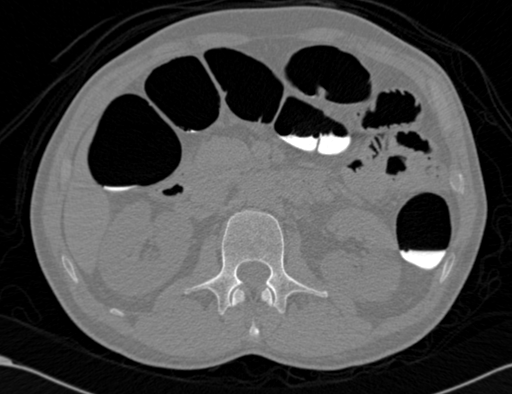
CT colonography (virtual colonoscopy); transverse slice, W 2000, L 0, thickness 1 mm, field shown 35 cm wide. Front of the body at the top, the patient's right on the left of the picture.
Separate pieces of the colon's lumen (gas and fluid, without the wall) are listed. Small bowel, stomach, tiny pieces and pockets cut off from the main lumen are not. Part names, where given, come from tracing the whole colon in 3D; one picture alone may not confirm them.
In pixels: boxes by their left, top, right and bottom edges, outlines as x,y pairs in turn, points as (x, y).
The fluid lies against the back wall of the bowel, so the patient is supine.
Level: about 8 cm above the top of the iliac crests. 6 separate pieces of colon lumen.
1. Ascending colon near the right colic (hepatic) flexure, on the patient's right: (l=88, t=94, r=180, b=191); 5.3 cm wide; under 5% fluid, tagged bright, near 600 HU, up to 5 mm deep, fluid at (l=103, t=184, r=136, b=191).
2. Transverse colon near the right colic (hepatic) flexure, on the patient's right: (l=145, t=56, r=219, b=132); 4.0 cm wide; no fluid.
3. Transverse colon, near the midline: outline (221,48,239,52,263,64,280,82,281,96,270,121,262,121,262,115,256,120,244,119,230,108,226,101,228,91,222,88,204,56,209,50); 3.5 cm wide; gas-filled, no fluid.
4. Transverse colon, on the patient's left: outline (289,97,321,111,324,117,340,124,349,137,346,148,336,154,324,154,299,148,283,140,275,129,275,123); 3.0 cm wide; 40% of it is fluid, tagged (1090 HU), up to 16 mm deep, fluid at (l=280, t=132, r=349, b=154).
5. Transverse colon, on the patient's left: (l=286, t=46, r=369, b=102); 2.9 cm wide; gas only.
6. Descending colon, on the patient's left: (l=397, t=193, r=450, b=269); 3.6 cm wide; about 20% fluid, contrast-tagged, about 1070 HU, up to 15 mm deep, fluid at (l=401, t=248, r=444, b=269).
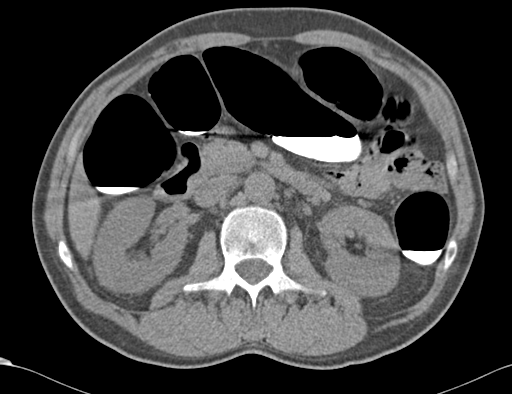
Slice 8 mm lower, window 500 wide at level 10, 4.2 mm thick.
The open lumen of the colon shows in 5 places.
1. Ascending colon near the right colic (hepatic) flexure, on the patient's right: (l=85, t=95, r=173, b=193); 5.3 cm wide; about 5% fluid, tagged bright, near 860 HU, up to 6 mm deep, fluid at (l=96, t=185, r=138, b=193).
2. Transverse colon near the right colic (hepatic) flexure, on the patient's right: (l=150, t=56, r=219, b=134); 3.8 cm wide; a little fluid, tagged bright, near 670 HU, up to 4 mm deep, fluid at (l=181, t=129, r=204, b=134).
3. Transverse colon, near the midline: outline (214,48,243,51,277,68,310,99,353,128,357,137,355,156,324,160,296,153,273,139,274,127,268,133,239,120,227,108,204,58,204,53); 4.4 cm wide; fluid fills about 20%, tagged bright, near 1070 HU, up to 19 mm deep, fluid at (l=273, t=133, r=357, b=160).
4. Transverse colon, on the patient's left: (l=301, t=48, r=380, b=117); 3.4 cm wide; no fluid.
5. Descending colon, on the patient's left: (l=396, t=193, r=447, b=263); 3.5 cm wide; about 15% fluid, tagged bright, near 1080 HU, up to 11 mm deep, fluid at (l=404, t=248, r=440, b=263).
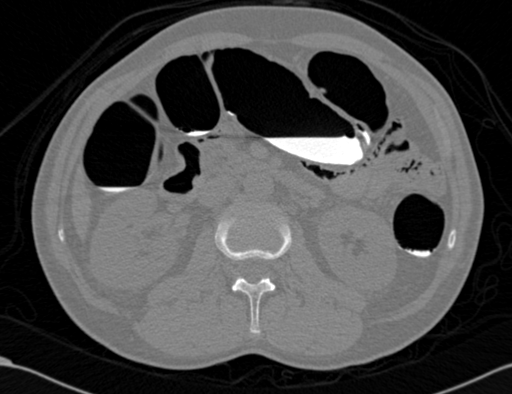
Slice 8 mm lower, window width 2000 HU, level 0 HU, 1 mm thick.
Colon lumen: 6 pieces.
1. Ascending colon, on the patient's right: (l=84, t=102, r=154, b=191); 4.4 cm wide; about 5% fluid, tagged bright, near 750 HU, up to 4 mm deep, fluid at (l=99, t=186, r=132, b=191).
2. Ascending colon, on the patient's right: (l=132, t=95, r=156, b=118); 0.8 cm wide; gas-filled, no fluid.
3. Transverse colon near the right colic (hepatic) flexure, on the patient's right: (l=156, t=55, r=219, b=135); 3.6 cm wide; under 5% fluid, tagged (1040 HU), up to 5 mm deep, fluid at (l=187, t=129, r=208, b=135).
4. Transverse colon, near the midline: outline (235,48,248,50,288,70,301,82,310,99,318,100,348,122,355,137,355,162,324,163,290,153,247,128,235,112,226,109,212,67,216,50); 4.8 cm wide; about 20% fluid, tagged bright, near 1040 HU, up to 21 mm deep, fluid at (l=264, t=134, r=355, b=164).
5. Transverse colon, on the patient's left: outline (320,52,354,57,367,67,384,93,387,115,380,127,372,130,366,122,327,98,324,95,326,88,311,80,309,64); 3.2 cm wide; gas only.
6. Descending colon, on the patient's left: (l=394, t=194, r=443, b=256); 3.4 cm wide; fluid fills about 5%, tagged bright, near 870 HU, up to 7 mm deep, fluid at (l=406, t=247, r=430, b=256).